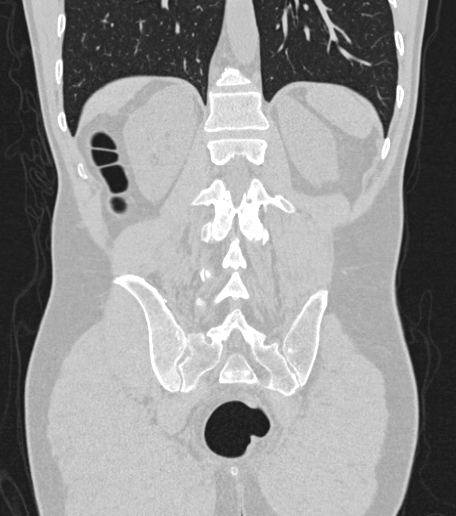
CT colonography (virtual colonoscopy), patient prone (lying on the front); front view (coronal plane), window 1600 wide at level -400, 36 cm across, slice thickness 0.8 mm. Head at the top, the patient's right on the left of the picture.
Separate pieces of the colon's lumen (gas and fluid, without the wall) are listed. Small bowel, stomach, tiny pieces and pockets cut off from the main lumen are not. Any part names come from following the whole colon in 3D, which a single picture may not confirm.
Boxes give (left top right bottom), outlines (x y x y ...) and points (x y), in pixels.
5 separate pieces of colon lumen.
1. Right colic (hepatic) flexure, on the patient's right: (92 133 114 148); 1.1 cm wide; gas only.
2. Ascending colon near the right colic (hepatic) flexure, on the patient's right: (92 149 116 165); 1.1 cm wide; gas-filled, no fluid.
3. Ascending colon near the right colic (hepatic) flexure, on the patient's right: (101 166 126 191); 1.4 cm wide; filled with gas.
4. Ascending colon, on the patient's right: (113 198 124 210); 0.7 cm wide; filled with gas.
5. Rectum, near the midline: (205 401 269 457); 3.5 cm wide; gas-filled, no fluid.